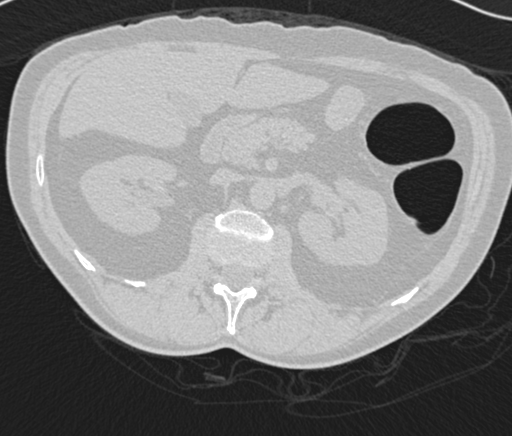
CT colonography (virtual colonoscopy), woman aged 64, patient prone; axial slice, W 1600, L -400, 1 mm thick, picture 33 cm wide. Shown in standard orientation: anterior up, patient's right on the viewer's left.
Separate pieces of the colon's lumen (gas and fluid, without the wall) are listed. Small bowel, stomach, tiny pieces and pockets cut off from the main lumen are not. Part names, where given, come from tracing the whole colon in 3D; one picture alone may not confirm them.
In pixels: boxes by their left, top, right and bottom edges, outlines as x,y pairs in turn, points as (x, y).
Level: about 9 cm above the top of the iliac crests. The open lumen of the colon shows in 2 places.
1. Transverse colon, on the patient's left: (l=366, t=103, r=453, b=164); 3.7 cm wide; filled with gas.
2. Descending colon, on the patient's left: (l=394, t=160, r=461, b=233); 3.6 cm wide; no fluid.